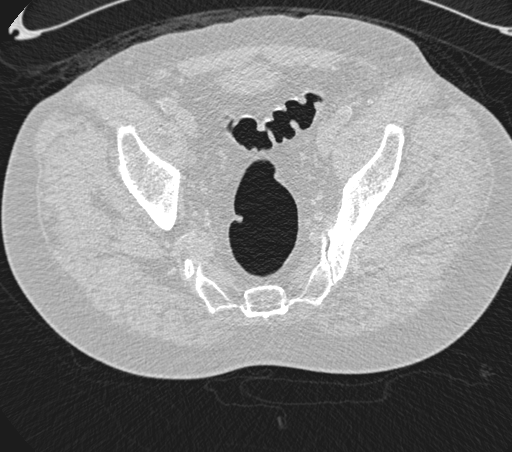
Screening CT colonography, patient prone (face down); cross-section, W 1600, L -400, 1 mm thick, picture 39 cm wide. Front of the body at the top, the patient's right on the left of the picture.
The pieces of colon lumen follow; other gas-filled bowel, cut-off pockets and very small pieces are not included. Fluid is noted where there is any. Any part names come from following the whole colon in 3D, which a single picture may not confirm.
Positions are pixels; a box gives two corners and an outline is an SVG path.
The slice lies about 10 cm below the iliac crests. Colon lumen: 3 pieces.
1. Colonic loop, near the midline: x1=229 y1=161 x2=297 y2=275; 4.4 cm wide.
2. Colonic loop, near the midline: outline M246 118L252 119L255 122V129L257 131L266 132L271 146L267 148L260 147L258 149L255 145H252L249 149L236 139L232 132L233 129L242 119Z; 1.7 cm wide.
3. Colonic loop, on the patient's left: outline M310 93L317 96V99L312 102L314 113L309 125L301 128L299 123L291 118L288 124L294 131V134L289 138L284 135L281 141H277L273 131L266 125L268 122L274 120L273 113L276 111L285 112L287 110L285 104L288 101H295L300 105H304L307 102L306 95Z; 1.5 cm wide; gas, with bright residue at its wall.
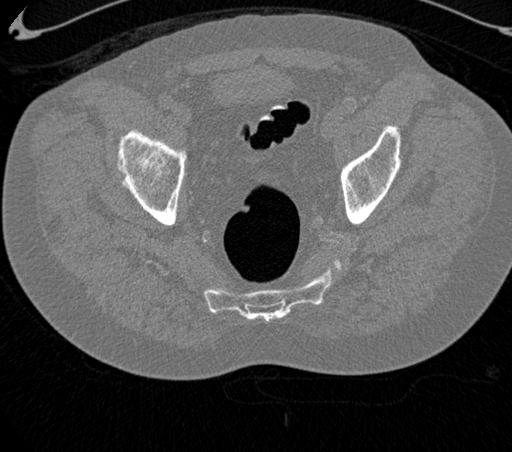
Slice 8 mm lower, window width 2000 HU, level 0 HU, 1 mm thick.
Colon lumen: 2 pieces.
1. Colonic loop, near the midline: x1=224 y1=186 x2=299 y2=281; 5.3 cm wide.
2. Colonic loop, near the midline: outline M290 102H298L308 109L309 115L305 122H297L291 134L283 136L280 142L273 139L267 147L254 148L251 145L250 138L257 132L259 124L262 121L272 122L275 117L271 112L287 110L289 108L288 103Z; 1.7 cm wide; gas-filled; some tagged residue lies along the wall.
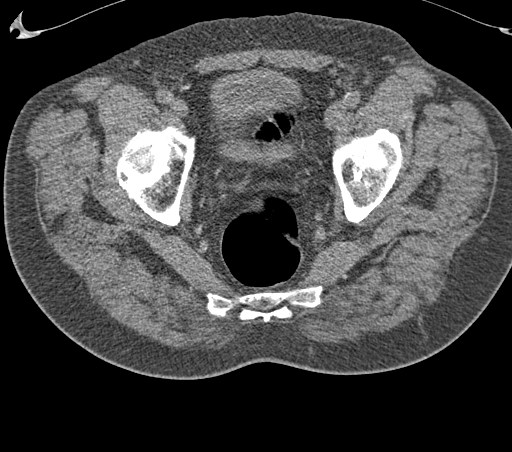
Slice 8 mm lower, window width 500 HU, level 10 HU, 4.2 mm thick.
Colon lumen: 2 pieces.
1. Colonic loop, near the midline: x1=223 y1=221 x2=298 y2=285; 4.2 cm wide.
2. Colonic loop, near the midline: outline M282 204L292 214L295 227L294 232H292L283 225L280 219L279 220L275 218L279 207L278 205Z; 1.0 cm wide.